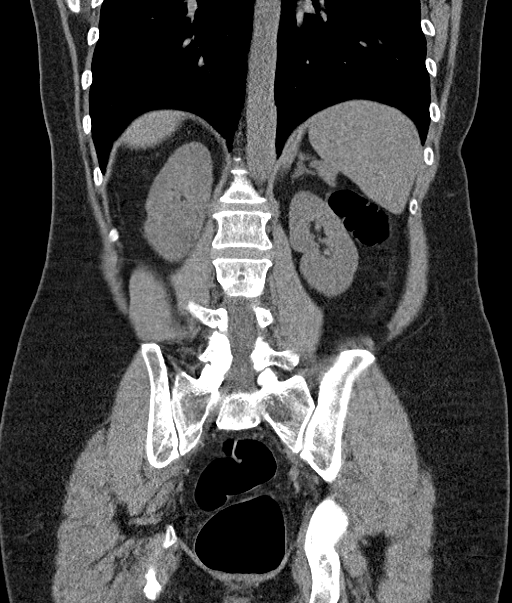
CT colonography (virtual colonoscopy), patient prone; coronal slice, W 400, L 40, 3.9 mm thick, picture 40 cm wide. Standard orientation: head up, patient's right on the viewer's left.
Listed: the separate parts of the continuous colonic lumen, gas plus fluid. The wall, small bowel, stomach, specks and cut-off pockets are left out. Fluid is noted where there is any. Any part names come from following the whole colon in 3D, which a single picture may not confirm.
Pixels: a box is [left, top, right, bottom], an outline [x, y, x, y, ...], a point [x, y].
Colon lumen: 3 pieces.
Rectosigmoid region, near the midline, at outline [239, 442, 261, 444, 274, 462, 272, 475, 243, 490, 230, 493, 226, 491, 223, 501, 212, 508, 202, 506, 196, 495, 201, 477, 217, 462, 232, 461, 240, 467, 243, 457, 236, 454]: 2.5 cm wide. Rectum, near the midline, at [196, 499, 283, 571]: 5.3 cm wide. Descending colon, on the patient's left, at outline [340, 191, 352, 192, 362, 201, 365, 208, 375, 207, 374, 213, 381, 215, 385, 227, 384, 233, 378, 240, 365, 242, 355, 233, 358, 226, 351, 229, 346, 226, 345, 220, 348, 215, 338, 214, 330, 204, 332, 196]: 2.0 cm wide.